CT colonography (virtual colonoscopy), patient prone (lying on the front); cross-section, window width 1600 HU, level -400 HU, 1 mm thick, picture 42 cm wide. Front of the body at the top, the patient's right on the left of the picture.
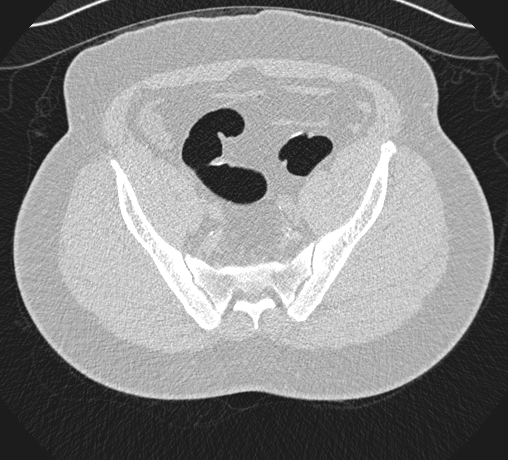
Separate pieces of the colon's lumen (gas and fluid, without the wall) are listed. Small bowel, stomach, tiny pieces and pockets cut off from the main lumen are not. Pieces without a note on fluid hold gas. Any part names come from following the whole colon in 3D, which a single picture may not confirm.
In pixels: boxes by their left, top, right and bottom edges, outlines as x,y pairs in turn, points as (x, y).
Height: about 7 cm below the iliac crests. The open lumen of the colon shows in 2 places.
| Part | Side | Place | Width | Content |
| --- | --- | --- | --- | --- |
| sigmoid colon | on the patient's right | outline (220,109,235,111,242,118,242,130,234,136,226,136,218,130,216,136,221,153,205,164,208,167,226,164,230,168,259,173,266,187,262,196,251,202,235,202,214,192,199,177,197,170,183,159,183,147,193,126,203,116) | 2.7 cm | gas-filled; some tagged residue lies along the wall |
| sigmoid colon | on the patient's left | (l=279, t=135, r=331, b=175) | 2.6 cm | gas, with bright residue at its wall |
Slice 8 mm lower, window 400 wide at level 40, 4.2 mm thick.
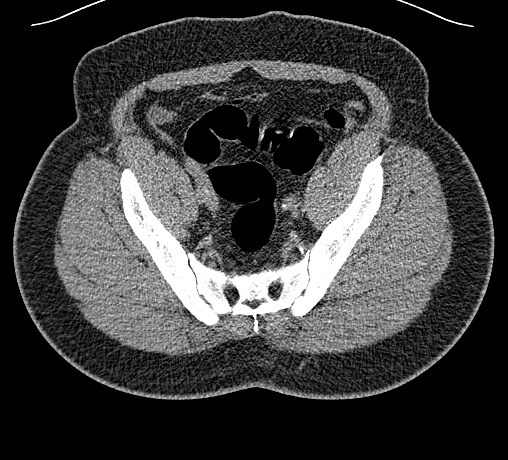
Colon lumen: 3 pieces.
| Part | Side | Place | Width |
| --- | --- | --- | --- |
| sigmoid colon | on the patient's right | outline (223,106,238,109,243,114,245,130,247,132,254,127,257,132,255,141,249,143,238,136,225,137,213,127,205,125,206,130,217,141,218,154,210,161,199,160,185,148,188,131,208,113) | 2.5 cm |
| sigmoid colon near the rectum | near the midline | outline (243,164,259,165,269,175,274,187,269,199,273,218,271,227,262,241,254,246,244,244,237,238,234,222,243,209,268,196,232,200,217,190,210,173,218,167) | 3.0 cm |
| sigmoid colon | on the patient's left | outline (299,128,308,128,315,135,314,143,320,145,311,166,302,172,293,170,289,166,283,167,274,158,275,153,283,143,282,141,291,139,294,132) | 2.7 cm |
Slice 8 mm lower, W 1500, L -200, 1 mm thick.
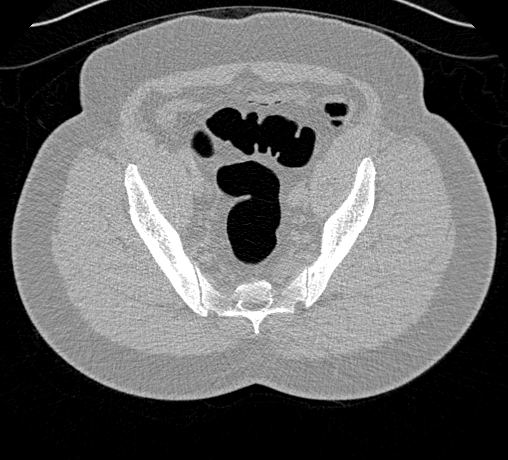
3 separate pieces of colon lumen.
| Part | Side | Place | Width |
| --- | --- | --- | --- |
| sigmoid colon | on the patient's right | (l=193, t=132, r=211, b=156) | 1.3 cm |
| sigmoid colon | across the midline | outline (225,108,236,110,242,120,248,114,255,113,258,125,275,115,292,121,296,125,295,138,300,137,304,127,310,128,314,140,308,160,300,166,284,165,278,161,281,152,277,150,272,155,269,145,262,152,255,142,249,154,229,139,216,135,208,127,207,120) | 2.5 cm |
| stretch from the rectum to the sigmoid colon | near the midline | (l=217, t=161, r=280, b=262) | 4.0 cm |